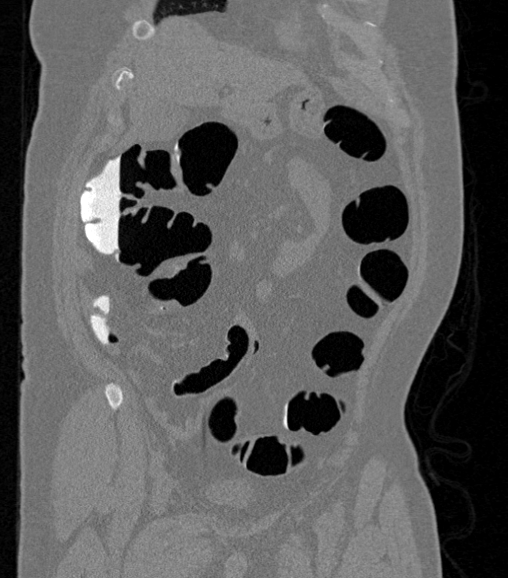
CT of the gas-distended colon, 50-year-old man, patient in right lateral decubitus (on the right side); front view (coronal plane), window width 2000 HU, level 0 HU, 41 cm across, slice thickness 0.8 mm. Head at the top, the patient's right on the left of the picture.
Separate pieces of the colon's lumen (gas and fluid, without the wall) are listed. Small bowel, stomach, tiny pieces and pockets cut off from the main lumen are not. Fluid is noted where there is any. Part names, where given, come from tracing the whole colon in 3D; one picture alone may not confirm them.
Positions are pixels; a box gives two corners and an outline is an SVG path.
15 separate pieces of colon lumen.
Hepatic flexure, on the patient's right, at x1=81 y1=158 x2=120 y2=252: 2.5 cm wide, fluid-filled, almost no gas, contrast-tagged, about 870 HU. Cecum near the ascending colon, on the patient's right, at outline M153 206L173 212L166 222L168 229L177 214L188 213L192 216L193 228L198 223L207 226L210 243L201 252L163 259L150 273L142 275L137 272L141 267L139 262L129 264L120 260L119 223L122 216L130 214L133 217L141 208H146L140 220L144 224Z: 3.4 cm wide, gas, with bright residue at its wall. Hepatic flexure, on the patient's right, at outline M136 144L140 147L136 161L142 169L145 168L147 151L163 150L168 153L169 172L175 182L171 188L159 187L157 189L148 181L137 180L134 184L143 191L140 197L121 190V157Z: 2.1 cm wide. Cecum-ascending junction, on the patient's right, at x1=120 y1=197 x2=136 y2=210: 0.6 cm wide. Cecum, on the patient's right, at outline M200 256L204 257L198 262L209 265L210 280L202 295L194 302L184 306L175 298L160 299L151 293L148 287L150 282L156 279L173 278L187 267L189 261Z: 2.6 cm wide. Transverse colon near the hepatic flexure, on the patient's right, at x1=179 y1=122 x2=237 y2=195: 4.2 cm wide, gas-filled; some tagged residue lies along the wall. Sigmoid colon, near the midline, at x1=206 y1=397 x2=235 y2=441: 2.3 cm wide. Sigmoid colon, near the midline, at x1=247 y1=436 x2=287 y2=474: 2.8 cm wide. Sigmoid colon, on the patient's left, at x1=288 y1=392 x2=339 y2=434: 2.8 cm wide, gas, with bright residue at its wall. Sigmoid colon, on the patient's left, at x1=291 y1=447 x2=303 y2=465: 0.9 cm wide. Sigmoid-descending junction, on the patient's left, at x1=312 y1=331 x2=363 y2=376: 3.1 cm wide. Transverse colon near the splenic flexure, on the patient's left, at x1=324 y1=106 x2=385 y2=160: 2.9 cm wide. Transverse colon, on the patient's left, at x1=342 y1=185 x2=407 y2=244: 4.0 cm wide. Descending colon, on the patient's left, at outline M353 286H356L360 289L377 306V310L372 316L363 317L357 314L349 305L347 301V294L349 289Z: 1.7 cm wide. Descending colon, on the patient's left, at x1=361 y1=250 x2=407 y2=301: 3.3 cm wide.